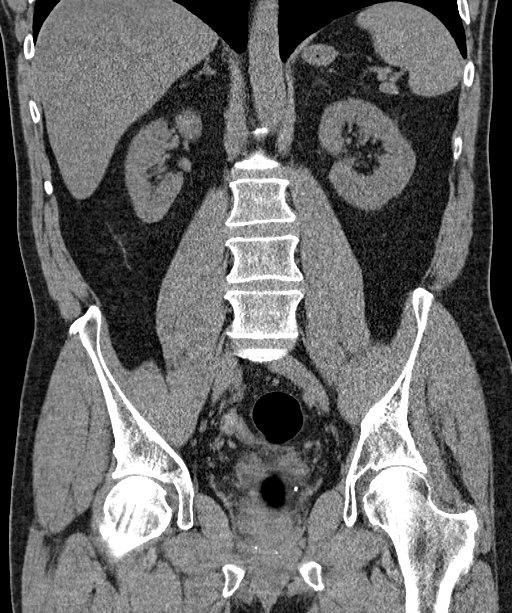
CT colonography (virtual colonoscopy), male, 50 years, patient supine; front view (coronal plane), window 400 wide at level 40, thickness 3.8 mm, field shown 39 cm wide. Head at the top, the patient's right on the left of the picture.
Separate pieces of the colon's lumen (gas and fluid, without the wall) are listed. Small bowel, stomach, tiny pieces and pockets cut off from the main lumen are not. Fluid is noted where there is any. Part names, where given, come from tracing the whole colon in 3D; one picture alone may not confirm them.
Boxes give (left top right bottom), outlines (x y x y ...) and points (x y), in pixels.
The open lumen of the colon shows in one place.
1. Rectosigmoid region, near the midline: (254 394 300 439); 3.2 cm wide.